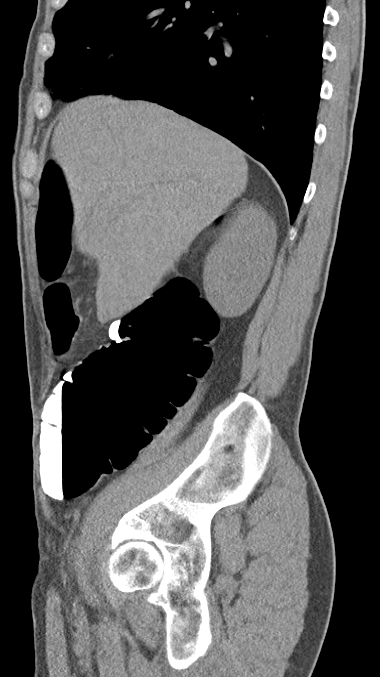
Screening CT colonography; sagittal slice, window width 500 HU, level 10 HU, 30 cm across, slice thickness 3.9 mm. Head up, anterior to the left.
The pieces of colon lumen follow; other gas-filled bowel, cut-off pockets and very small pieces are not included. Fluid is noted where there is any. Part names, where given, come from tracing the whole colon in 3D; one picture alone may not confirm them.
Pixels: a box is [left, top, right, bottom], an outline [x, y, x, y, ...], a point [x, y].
Position: prone, as the fluid layers on the anterior side.
The plane lies 7 cm right of the midline. 3 separate pieces of colon lumen.
1. Loop of colon: [36, 163, 70, 279]; 2.6 cm wide.
2. Loop of colon: outline [179, 280, 196, 294, 175, 297, 203, 300, 217, 318, 212, 337, 187, 339, 209, 349, 207, 367, 201, 375, 184, 374, 194, 385, 181, 404, 167, 401, 174, 413, 161, 417, 165, 423, 158, 431, 140, 426, 151, 437, 126, 465, 114, 466, 108, 456, 110, 471, 100, 472, 80, 493, 48, 495, 40, 472, 46, 401, 61, 381, 74, 383, 65, 374, 120, 343, 109, 336, 113, 323, 131, 329, 126, 316]; 6.6 cm wide; fluid fills about 15%, tagged bright, near 770 HU, up to 20 mm deep, fluid at [109, 321, 121, 341], [63, 372, 74, 381] and [40, 381, 65, 498].
3. Loop of colon: [44, 285, 77, 352]; 2.1 cm wide.